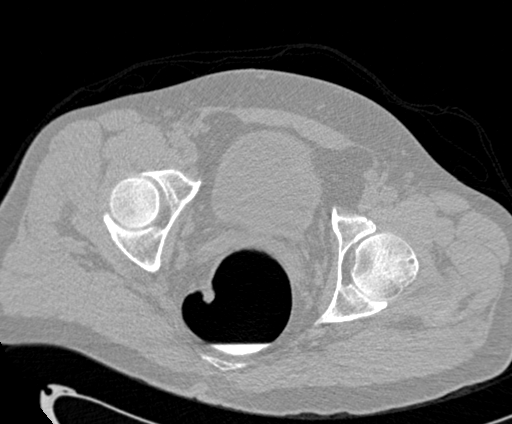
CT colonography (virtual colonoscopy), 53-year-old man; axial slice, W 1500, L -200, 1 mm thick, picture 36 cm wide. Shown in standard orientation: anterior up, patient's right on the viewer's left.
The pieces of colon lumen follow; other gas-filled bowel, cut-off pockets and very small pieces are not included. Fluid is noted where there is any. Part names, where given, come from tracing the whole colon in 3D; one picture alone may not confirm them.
In pixels: boxes by their left, top, right and bottom edges, outlines as x,y pairs in turn, points as (x, y).
Patient supine: fluid settles along the back wall.
Level: about 14 cm below the top of the iliac crests. The open lumen of the colon shows in one place.
Rectum, across the midline, at (l=182, t=251, r=290, b=355): 5.3 cm wide, about 5% fluid, contrast-tagged, about 820 HU, up to 10 mm deep, fluid at (l=209, t=342, r=270, b=355).
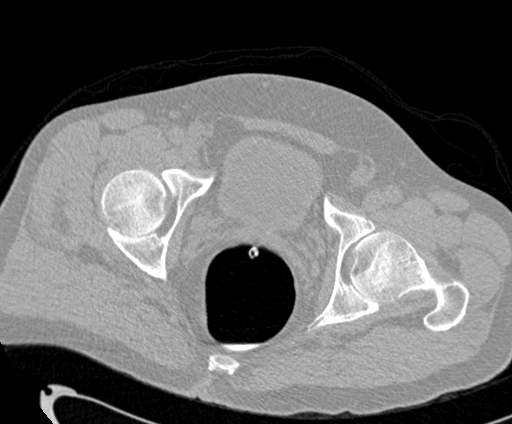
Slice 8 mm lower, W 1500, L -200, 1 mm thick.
One piece of colon lumen.
Rectum, near the midline, at (l=206, t=246, r=294, b=350): 5.8 cm wide, about 5% fluid, tagged bright, near 590 HU, up to 6 mm deep, fluid at (l=223, t=342, r=264, b=350).
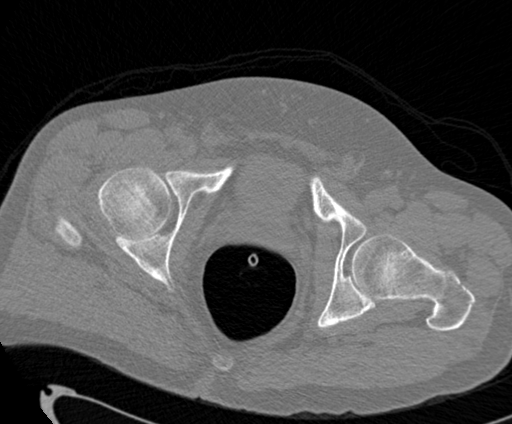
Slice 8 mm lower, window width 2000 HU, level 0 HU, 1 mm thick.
The open lumen of the colon shows in one place.
Rectum, near the midline, at (l=203, t=246, r=294, b=339): 6.0 cm wide.